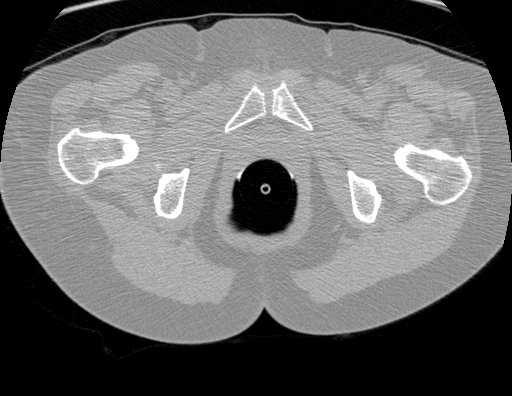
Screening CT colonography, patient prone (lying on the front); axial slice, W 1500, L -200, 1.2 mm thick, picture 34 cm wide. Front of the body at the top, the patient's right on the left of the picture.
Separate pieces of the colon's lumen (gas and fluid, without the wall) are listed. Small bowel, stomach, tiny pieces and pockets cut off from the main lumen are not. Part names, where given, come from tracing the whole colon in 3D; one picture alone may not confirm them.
In pixels: boxes by their left, top, right and bottom edges, outlines as x,y pairs in turn, points as (x, y).
Level: about 15 cm below the top of the iliac crests. The open lumen of the colon shows in one place.
Rectum, near the midline, at (l=232, t=160, r=296, b=233): 4.1 cm wide, gas-filled; some tagged residue lies along the wall.